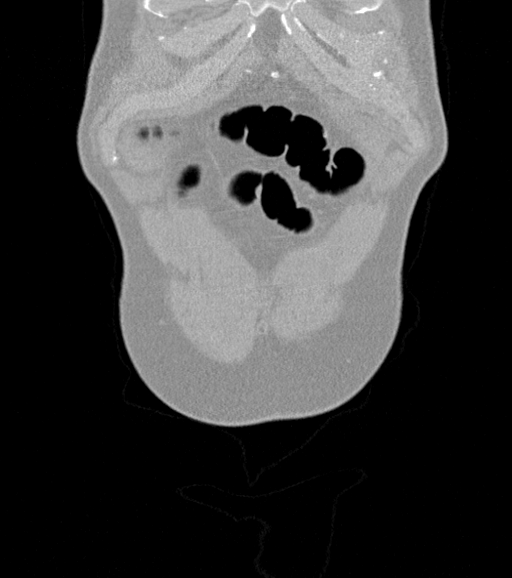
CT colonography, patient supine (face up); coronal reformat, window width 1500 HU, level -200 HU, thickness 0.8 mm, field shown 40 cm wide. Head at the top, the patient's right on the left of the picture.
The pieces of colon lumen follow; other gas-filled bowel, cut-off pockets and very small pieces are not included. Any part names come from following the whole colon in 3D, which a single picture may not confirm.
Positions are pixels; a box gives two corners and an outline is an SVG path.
2 separate pieces of colon lumen.
1. Transverse colon, on the patient's left: outline M248 107H260L263 112L282 107L290 112L291 122L299 115L312 119L321 127L325 142L321 150H328L324 170L329 177L332 167H338L334 157L341 149H351L359 155L363 164L361 175L334 193L320 191L301 178L299 164L288 162V143L280 154L267 155L249 145L246 125L237 138L222 132L221 121L225 116Z; 3.1 cm wide; no fluid.
2. Sigmoid colon, near the midline: outline M245 173L260 175L261 179L266 174L272 173L283 179L291 193L294 206L308 211L310 219L308 225L296 231L279 222L277 217L272 218L267 215L262 205L263 182L261 180L254 188V197L250 201L244 202L239 199L234 194L233 187L239 175Z; 2.4 cm wide; no fluid.